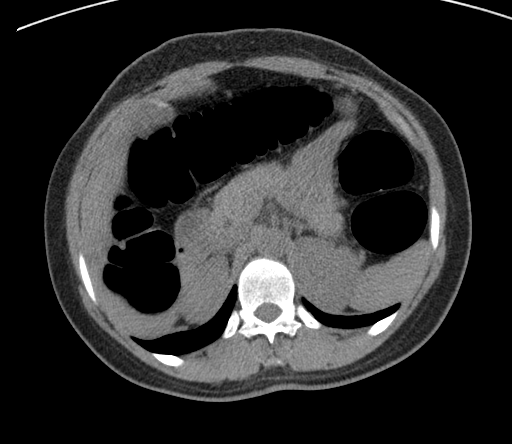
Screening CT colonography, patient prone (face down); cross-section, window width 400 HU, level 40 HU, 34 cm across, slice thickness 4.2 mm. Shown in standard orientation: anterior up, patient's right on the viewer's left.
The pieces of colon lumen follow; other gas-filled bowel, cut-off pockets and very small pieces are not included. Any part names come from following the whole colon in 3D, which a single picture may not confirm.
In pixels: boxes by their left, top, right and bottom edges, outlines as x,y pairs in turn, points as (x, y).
The slice lies about 13 cm above the iliac crests. The open lumen of the colon shows in 5 places.
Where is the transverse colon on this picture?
On the patient's right, outline (303,89,313,92,324,103,314,122,302,109,305,130,300,135,281,141,274,130,273,146,266,143,264,151,255,150,243,162,235,156,233,162,227,157,226,170,208,180,201,180,186,162,183,166,193,189,181,201,173,200,163,188,163,202,154,204,134,189,131,164,138,146,163,133,175,140,175,126,180,119,191,122,195,115,204,119,207,111,232,107,238,100,261,93,291,90,298,96), 3.4 cm wide, gas-filled, no fluid; on the patient's left, (l=341, t=132, r=411, b=192), 3.7 cm wide, gas-filled, no fluid.
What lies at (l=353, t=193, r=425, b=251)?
Descending colon near the left colic (splenic) flexure, 3.6 cm wide, gas only.
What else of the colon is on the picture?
Hepatic flexure, on the patient's right, (l=107, t=232, r=178, b=308), 2.8 cm wide, gas-filled, no fluid.
Hepatic flexure, on the patient's right, (l=115, t=210, r=150, b=235), 1.5 cm wide, no fluid.